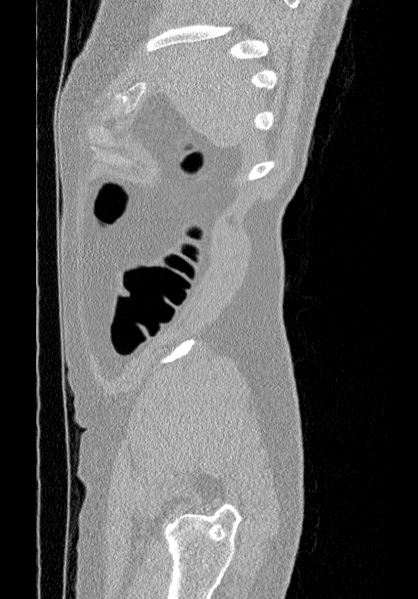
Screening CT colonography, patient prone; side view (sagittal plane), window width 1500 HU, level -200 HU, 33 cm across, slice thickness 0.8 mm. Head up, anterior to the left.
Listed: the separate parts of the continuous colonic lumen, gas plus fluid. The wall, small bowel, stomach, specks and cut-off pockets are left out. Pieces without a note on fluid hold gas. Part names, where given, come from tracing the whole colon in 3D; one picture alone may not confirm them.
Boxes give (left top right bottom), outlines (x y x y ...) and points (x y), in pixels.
The plane lies 15 cm right of the midline. Colon lumen: 6 pieces.
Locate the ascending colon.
(182 153 201 171), 1.2 cm wide; (189 229 199 238), 0.6 cm wide.
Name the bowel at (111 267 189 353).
Cecum, 2.8 cm wide, under 5% fluid, up to 5 mm deep, fluid at (117 273 123 283).
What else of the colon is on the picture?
Transverse colon, (95 183 127 223), 2.3 cm wide.
Cecum near the ascending colon, outline (171 255 175 255 181 258 191 266 193 269 192 276 189 276 184 271 173 266 170 266 165 260 167 257 168 258), 0.9 cm wide.
Upper cecum or lowest ascending colon, (182 246 195 259), 0.7 cm wide.